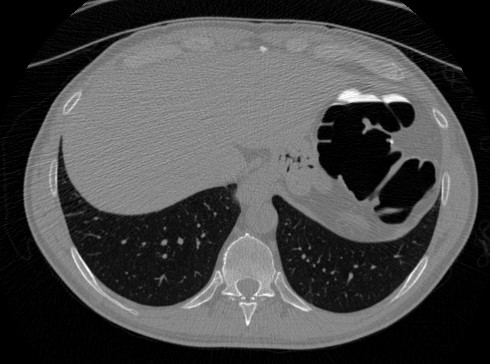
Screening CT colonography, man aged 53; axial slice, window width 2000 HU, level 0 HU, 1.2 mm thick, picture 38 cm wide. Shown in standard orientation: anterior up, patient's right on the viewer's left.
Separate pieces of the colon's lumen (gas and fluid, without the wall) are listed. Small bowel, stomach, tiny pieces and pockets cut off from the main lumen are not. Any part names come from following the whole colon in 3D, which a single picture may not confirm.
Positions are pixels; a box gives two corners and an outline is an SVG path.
Patient prone (lying on the front): fluid settles along the front wall.
Height: about 19 cm above the top of the iliac crests. Colon lumen: 2 pieces.
1. Colon, on the patient's left: outline M349 89L377 97L402 96L413 111L407 126L397 118L399 128L392 131L377 121L373 124L366 116L361 118L363 135L373 129L383 132L389 136L385 138L389 143L387 154H400L362 199L348 188L340 173L332 176L319 160L318 144L332 140L319 138L318 130L334 124L333 120L323 118L339 94Z; 4.0 cm wide; fluid fills about 10%, tagged (820 HU), up to 14 mm deep, fluid at x1=332 y1=89 x2=408 y2=106.
2. Colon, on the patient's left: outline M413 159L418 161V170L425 162L433 166L434 181L410 207L402 221L386 222L381 219L382 216L400 213L404 208L384 206L375 209L380 204V192L402 165Z; 2.6 cm wide; filled with gas.
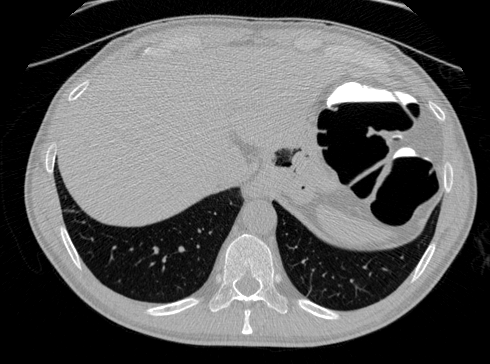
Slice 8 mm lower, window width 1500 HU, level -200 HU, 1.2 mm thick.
Colon lumen: 3 pieces.
1. Colon, on the patient's left: outline M347 82L408 94L415 99L418 114L415 116L406 105L401 106L412 123L403 130H377L368 125L365 136L381 137L388 150L382 158L342 183L324 157L323 150L328 146L320 145L317 136L327 133L325 128L318 127V119L328 108V98Z; 3.8 cm wide; 25% of it is fluid, contrast-tagged, about 830 HU, up to 22 mm deep, fluid at x1=326 y1=82 x2=416 y2=109.
2. Colon, on the patient's left: outline M381 167L374 180L370 192L365 197L358 196L351 187Z; 1.3 cm wide; gas-filled, no fluid.
3. Colon, on the patient's left: outline M402 148L412 149L420 159L431 164L427 174L429 176L434 171L438 187L414 208L405 222L394 225L378 219L371 210V204L392 171L394 155Z; 3.3 cm wide; about 5% fluid, contrast-tagged, about 940 HU, up to 9 mm deep, fluid at x1=394 y1=148 x2=418 y2=159.
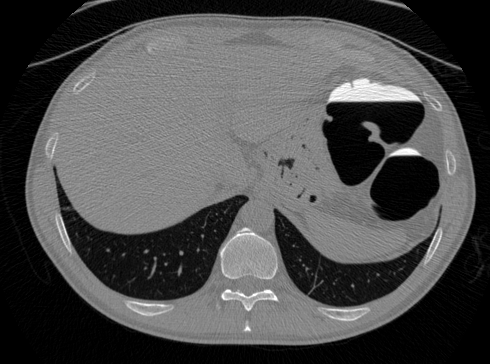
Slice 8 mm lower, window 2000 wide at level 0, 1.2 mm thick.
The open lumen of the colon shows in 2 places.
1. Colon, on the patient's left: outline M360 78L410 91L420 100L423 116L405 141L389 143L381 137L379 125L362 120L359 124L370 132L367 141L379 144L384 152L364 179L347 184L333 163L323 126L334 118L327 112L332 91Z; 3.6 cm wide; fluid fills about 25%, contrast-tagged, about 820 HU, up to 21 mm deep, fluid at x1=328 y1=78 x2=420 y2=104.
2. Colon, on the patient's left: x1=371 y1=148 x2=438 y2=220; 4.4 cm wide; 5% of it is fluid, contrast-tagged, about 900 HU, up to 8 mm deep, fluid at x1=390 y1=148 x2=420 y2=157.